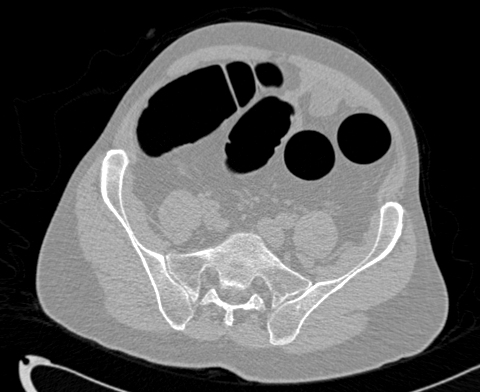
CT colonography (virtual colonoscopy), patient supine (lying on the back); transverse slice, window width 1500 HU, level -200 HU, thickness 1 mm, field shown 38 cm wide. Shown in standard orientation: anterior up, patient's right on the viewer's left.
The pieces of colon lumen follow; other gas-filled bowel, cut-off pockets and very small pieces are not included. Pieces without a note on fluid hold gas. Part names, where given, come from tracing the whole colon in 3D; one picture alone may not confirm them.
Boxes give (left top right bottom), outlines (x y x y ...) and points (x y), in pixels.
Height: about 5 cm below the iliac crests. 6 separate pieces of colon lumen.
1. Colonic loop, on the patient's right: outline (214 65 221 69 236 109 192 142 155 156 146 153 137 128 150 98 174 80); 4.9 cm wide.
2. Colonic loop, near the midline: outline (267 97 275 97 292 108 288 117 289 126 264 164 245 172 233 170 227 163 225 150 226 144 231 143 229 135 240 118); 3.5 cm wide.
3. Colonic loop, near the midline: (227 62 254 106); 1.7 cm wide.
4. Colonic loop, near the midline: (255 63 282 85); 1.7 cm wide.
5. Colonic loop, on the patient's left: (284 131 334 179); 3.7 cm wide.
6. Colonic loop, on the patient's left: (338 114 390 163); 3.9 cm wide.